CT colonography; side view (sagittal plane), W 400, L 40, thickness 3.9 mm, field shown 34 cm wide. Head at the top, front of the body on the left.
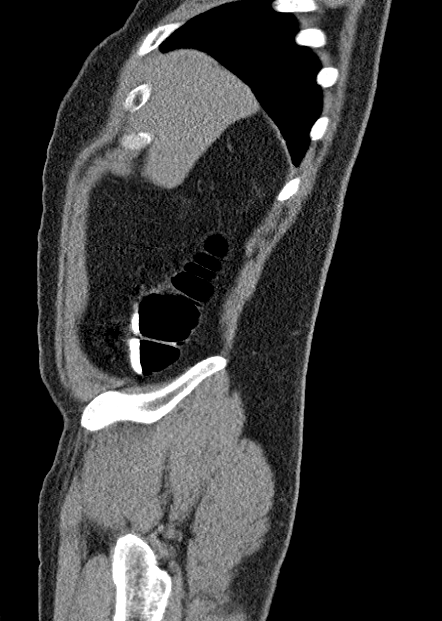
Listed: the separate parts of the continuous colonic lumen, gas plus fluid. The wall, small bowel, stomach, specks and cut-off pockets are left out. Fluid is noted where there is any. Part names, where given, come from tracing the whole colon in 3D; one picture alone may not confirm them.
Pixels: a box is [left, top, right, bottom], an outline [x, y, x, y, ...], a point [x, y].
Position: prone, as the fluid layers on the front side.
The plane lies 13 cm right of the midline. Colon lumen: 6 pieces.
1. Ascending colon near the cecum: [130, 295, 196, 339]; 3.1 cm wide; fluid fills about 10%, tagged bright, near 540 HU, up to 11 mm deep, fluid at [130, 314, 143, 334].
2. Cecum: [130, 340, 176, 372]; 2.0 cm wide; 30% of it is fluid, contrast-tagged, about 710 HU, up to 11 mm deep, fluid at [130, 340, 143, 372].
3. Ascending colon near the cecum: outline [182, 273, 197, 278, 207, 284, 209, 290, 203, 298, 198, 299, 175, 286, 173, 282, 174, 280]; 1.4 cm wide.
4. Ascending colon: [188, 264, 207, 276]; 0.7 cm wide.
5. Ascending colon: [199, 256, 213, 266]; 0.6 cm wide.
6. Ascending colon: [210, 240, 221, 252]; 0.8 cm wide.